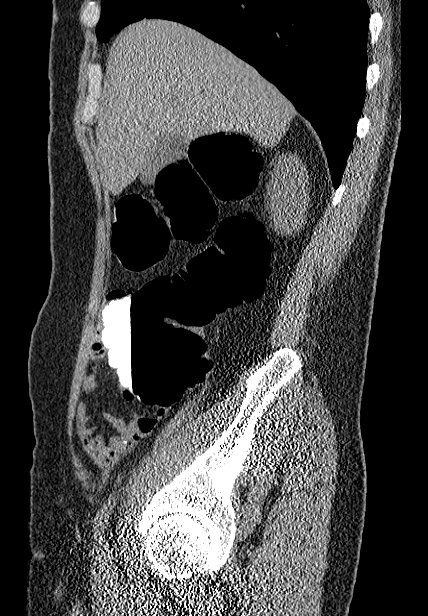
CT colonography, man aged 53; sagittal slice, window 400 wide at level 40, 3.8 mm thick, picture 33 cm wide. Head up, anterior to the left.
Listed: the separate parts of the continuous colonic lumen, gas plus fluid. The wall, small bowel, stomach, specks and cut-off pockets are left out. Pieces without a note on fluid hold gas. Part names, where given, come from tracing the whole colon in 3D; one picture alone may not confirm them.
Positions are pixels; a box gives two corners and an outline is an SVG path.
Position: prone (lying on the front), as the fluid layers on the anterior side.
The plane lies 9 cm right of the midline. Colon lumen: 4 pieces.
| Part | Place | Width | Content |
| --- | --- | --- | --- |
| loop of colon | outline M230 218H239L259 232L267 245L260 291L249 298L240 297L220 311L212 309L214 316L202 324L163 315L161 321L165 325L189 332L203 342L205 348L196 359L204 360L210 368L198 382L186 384L181 395L168 404L146 401L121 382L117 367L110 363V348L104 340L105 310L112 301L132 299L157 278L166 276L167 283L174 288L177 276L188 288L189 281L180 271L190 277L188 265L192 260L212 247L221 256H227L216 235L222 222Z | 5.5 cm | about 15% fluid, contrast-tagged, about 1090 HU, up to 23 mm deep, fluid at x1=104 y1=299 x2=133 y2=390 |
| loop of colon | x1=113 y1=196 x2=167 y2=269 | 3.8 cm | gas |
| loop of colon | x1=156 y1=166 x2=215 y2=242 | 3.1 cm | gas |
| loop of colon | x1=189 y1=134 x2=261 y2=199 | 3.7 cm | gas |